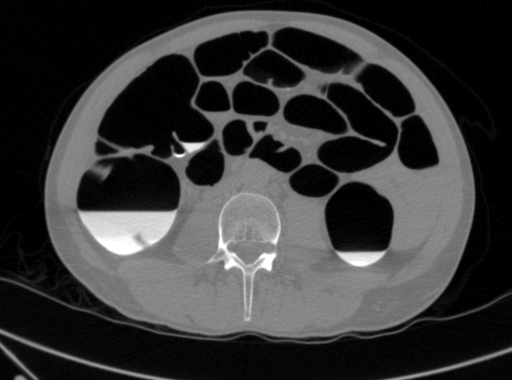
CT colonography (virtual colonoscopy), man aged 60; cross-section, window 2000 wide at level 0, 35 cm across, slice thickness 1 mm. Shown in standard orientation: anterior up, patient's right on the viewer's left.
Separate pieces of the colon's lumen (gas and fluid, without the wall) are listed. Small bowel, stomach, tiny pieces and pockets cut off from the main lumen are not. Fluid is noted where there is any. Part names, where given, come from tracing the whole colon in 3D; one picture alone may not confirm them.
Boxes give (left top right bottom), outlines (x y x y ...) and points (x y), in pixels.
Position: supine (face up), as the fluid layers on the back side.
Level: about 4 cm above the top of the iliac crests. 4 separate pieces of colon lumen.
Ascending colon near the right colic (hepatic) flexure, on the patient's right, at (78 155 178 255): 5.5 cm wide, fluid fills about 45%, contrast-tagged, about 710 HU, up to 33 mm deep, fluid at (79 208 175 255). Transverse colon near the right colic (hepatic) flexure, on the patient's right, at (97 142 114 153): 0.7 cm wide. Transverse colon near the right colic (hepatic) flexure, on the patient's right, at outline (170 55 184 57 197 76 189 106 212 127 204 145 187 153 183 141 172 130 171 136 185 155 176 156 171 143 169 154 160 156 152 153 155 146 151 143 128 146 102 136 100 125 119 95 149 67): 4.3 cm wide, under 5% fluid, contrast-tagged, about 790 HU, up to 9 mm deep, fluid at (183 141 204 153). Descending colon, on the patient's left, at (326 183 392 266): 4.4 cm wide, 15% of it is fluid, tagged (800 HU), up to 12 mm deep, fluid at (337 249 384 266).